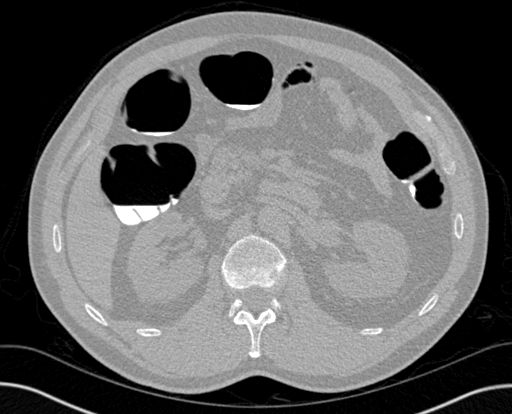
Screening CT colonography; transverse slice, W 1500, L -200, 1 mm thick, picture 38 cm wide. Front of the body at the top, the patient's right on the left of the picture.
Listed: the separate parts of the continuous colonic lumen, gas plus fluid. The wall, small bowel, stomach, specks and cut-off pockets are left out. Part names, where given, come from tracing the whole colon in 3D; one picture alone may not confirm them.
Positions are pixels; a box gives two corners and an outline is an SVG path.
Position: supine (lying on the back), as the fluid layers on the posterior side.
Height: about 9 cm above the top of the iliac crests. 5 separate pieces of colon lumen.
Ascending colon near the right colic (hepatic) flexure, on the patient's right, at x1=101 y1=143 x2=195 y2=224: 4.5 cm wide, fluid fills about 15%, tagged bright, near 1030 HU, fluid at x1=114 y1=198 x2=176 y2=224. Transverse colon near the right colic (hepatic) flexure, on the patient's right, at x1=125 y1=70 x2=190 y2=134: 4.2 cm wide, gas-filled; some tagged residue lies along the wall. Transverse colon, near the midline, at x1=200 y1=52 x2=272 y2=109: 4.0 cm wide, 5% of it is fluid, tagged (1110 HU), up to 5 mm deep, fluid at x1=229 y1=103 x2=259 y2=109. Descending colon, on the patient's left, at x1=383 y1=132 x2=430 y2=178: 2.9 cm wide, gas only. Descending colon, on the patient's left, at x1=414 y1=170 x2=442 y2=207: 1.8 cm wide, gas, with bright residue at its wall.